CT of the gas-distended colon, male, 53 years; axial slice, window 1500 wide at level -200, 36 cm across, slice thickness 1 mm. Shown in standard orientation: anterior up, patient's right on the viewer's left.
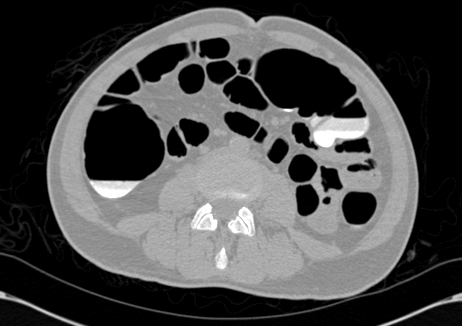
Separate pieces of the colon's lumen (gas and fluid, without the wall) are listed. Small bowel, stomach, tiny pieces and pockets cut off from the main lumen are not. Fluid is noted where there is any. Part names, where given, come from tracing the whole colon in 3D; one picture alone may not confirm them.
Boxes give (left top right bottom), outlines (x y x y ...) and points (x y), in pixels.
The fluid lies against the posterior wall of the bowel, so the patient is supine.
Level: about 2 cm above the iliac crests. The open lumen of the colon shows in 3 places.
Cecum near the ascending colon, on the patient's right, at (84 95 163 199): 5.8 cm wide, about 10% fluid, tagged bright, near 530 HU, up to 17 mm deep, fluid at (89 178 140 199). Transverse colon, on the patient's left, at outline (280 49 297 50 321 59 337 68 354 86 354 93 341 107 356 99 360 103 367 118 366 130 360 137 340 138 324 148 316 142 311 122 299 113 298 106 281 107 271 101 255 77 259 60): 4.5 cm wide, 20% of it is fluid, tagged (520 HU), up to 27 mm deep, fluid at (306 114 367 148). Descending colon, on the patient's left, at (342 192 375 223): 2.3 cm wide.